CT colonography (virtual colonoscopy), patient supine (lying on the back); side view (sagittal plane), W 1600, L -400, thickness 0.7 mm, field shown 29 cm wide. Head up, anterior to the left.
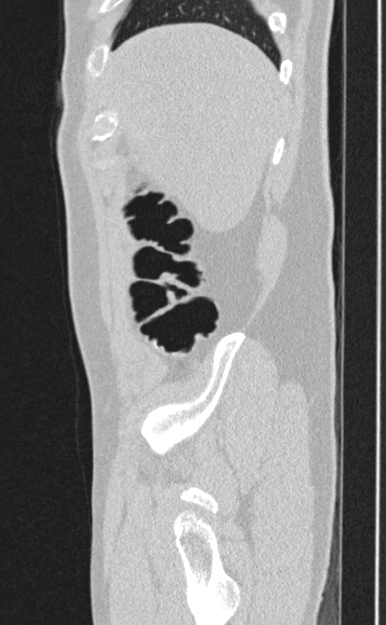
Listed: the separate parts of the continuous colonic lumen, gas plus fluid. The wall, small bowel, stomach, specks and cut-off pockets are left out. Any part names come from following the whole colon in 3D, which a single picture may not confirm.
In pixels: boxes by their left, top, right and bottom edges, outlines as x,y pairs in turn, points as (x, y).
The plane lies 12 cm right of the midline. The open lumen of the colon shows in 5 places.
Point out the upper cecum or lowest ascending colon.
(l=130, t=281, r=166, b=320), 2.1 cm wide, gas-filled, no fluid; ascending colon near the cecum, outline (145,247,151,247,159,252,169,254,175,262,192,263,199,273,195,275,198,280,197,285,191,286,177,278,178,273,169,271,163,271,156,278,138,276,134,267,134,256), 2.2 cm wide, gas only; (l=168, t=284, r=186, b=296), 0.5 cm wide, filled with gas.
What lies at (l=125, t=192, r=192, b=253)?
Ascending colon, 2.3 cm wide, gas only.
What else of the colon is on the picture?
Cecum, outline (197,297,204,297,211,302,217,317,213,322,214,328,206,335,202,332,193,334,192,343,187,350,185,348,166,350,162,344,158,344,156,337,150,338,141,331,142,325), 2.8 cm wide, no fluid.